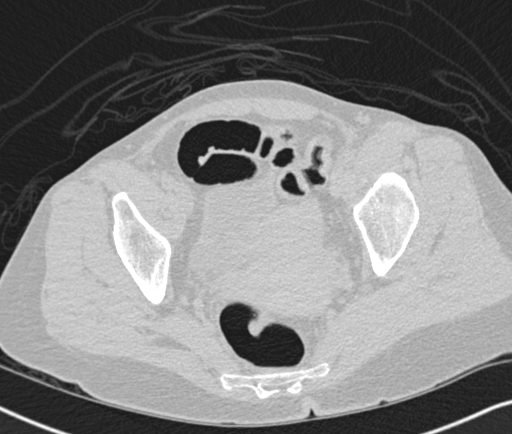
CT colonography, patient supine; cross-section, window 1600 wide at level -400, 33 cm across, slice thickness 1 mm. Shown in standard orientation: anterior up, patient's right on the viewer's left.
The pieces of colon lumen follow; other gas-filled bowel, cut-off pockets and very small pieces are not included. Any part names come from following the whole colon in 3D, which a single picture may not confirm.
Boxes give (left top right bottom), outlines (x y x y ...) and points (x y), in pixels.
The slice lies about 10 cm below the top of the iliac crests. The open lumen of the colon shows in one place.
1. Colon, near the midline: outline (235 304 243 305 252 312 246 328 255 338 272 325 292 330 303 348 298 362 292 365 258 365 240 356 228 341 220 322 223 310); 2.5 cm wide; gas only.